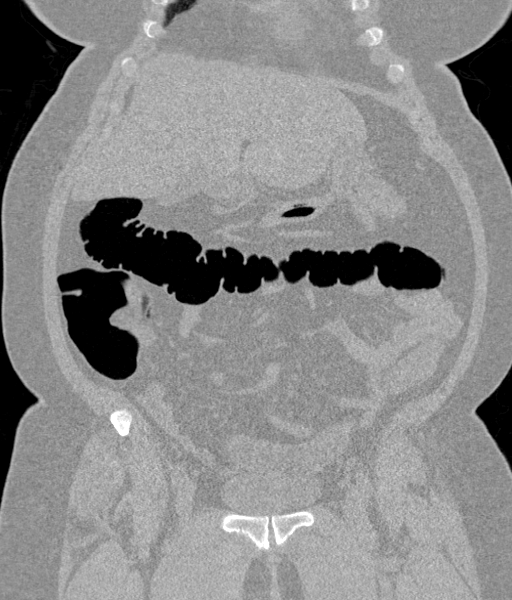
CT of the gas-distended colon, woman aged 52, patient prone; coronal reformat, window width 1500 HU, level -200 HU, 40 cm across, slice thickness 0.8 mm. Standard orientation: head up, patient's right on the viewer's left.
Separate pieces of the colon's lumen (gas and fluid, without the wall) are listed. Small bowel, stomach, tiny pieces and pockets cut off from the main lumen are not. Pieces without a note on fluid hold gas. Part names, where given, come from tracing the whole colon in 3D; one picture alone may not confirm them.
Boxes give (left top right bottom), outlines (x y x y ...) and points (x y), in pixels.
Colon lumen: 5 pieces.
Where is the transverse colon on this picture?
On the patient's right, outline (123 198 141 203 137 214 121 223 143 224 135 237 146 228 154 235 161 231 165 240 168 231 184 232 200 246 197 263 202 257 208 262 207 251 221 251 225 258 231 248 243 265 254 255 267 258 276 276 261 276 248 292 236 285 226 290 221 276 213 295 189 303 169 293 168 283 150 282 121 262 105 267 102 258 86 251 89 240 82 238 81 222 100 201), 3.5 cm wide; on the patient's left, (280 243 440 289), 3.0 cm wide.
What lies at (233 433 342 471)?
Sigmoid colon, 2.1 cm wide, filled with fluid, not tagged, about 30 HU.
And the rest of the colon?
Cecum, on the patient's right, outline (81 269 121 271 128 276 120 282 125 304 108 317 112 327 126 331 137 343 135 368 124 378 109 377 94 368 69 334 62 297 78 297 83 291 62 291 58 277), 3.7 cm wide.
Junction of the sigmoid and descending colon, on the patient's left, outline (434 339 442 341 444 345 434 369 430 373 419 375 410 380 391 383 388 379 390 374 401 365 408 363 411 360 412 353 420 344 427 340), 2.0 cm wide, filled with fluid, not tagged, about 50 HU.